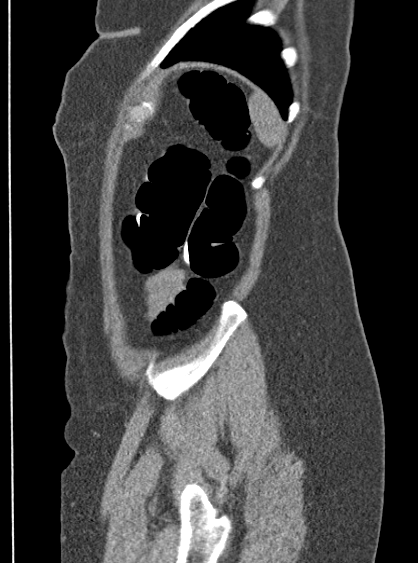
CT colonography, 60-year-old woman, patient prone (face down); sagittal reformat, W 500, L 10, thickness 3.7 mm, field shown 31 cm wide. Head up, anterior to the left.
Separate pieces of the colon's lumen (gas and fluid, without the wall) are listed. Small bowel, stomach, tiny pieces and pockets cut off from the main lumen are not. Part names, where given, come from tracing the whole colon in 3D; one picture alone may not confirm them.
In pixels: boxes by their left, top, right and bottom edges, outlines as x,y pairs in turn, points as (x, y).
The plane lies 12 cm left of the midline. Colon lumen: 4 pieces.
1. Transverse colon: outline (173,149,203,155,208,165,203,168,209,177,183,240,174,247,176,255,160,268,145,260,148,269,143,270,124,234,124,223,131,218,139,230,141,217,151,216,138,206,137,196,143,184,158,185,149,178,149,170); 3.6 cm wide; gas, with bright residue at its wall.
2. Descending colon running into the left colic (splenic) flexure: outline (193,72,215,73,226,85,233,85,243,96,248,124,244,131,246,139,240,147,226,145,224,137,215,137,206,124,196,117,191,107,192,98,182,89,183,78); 3.4 cm wide; gas-filled, no fluid.
3. Descending colon: outline (222,176,238,183,243,214,238,227,230,234,230,240,211,241,208,245,212,248,233,245,236,260,223,273,204,275,185,260,185,244,189,242,202,212,213,209,207,204,207,197,215,180); 2.5 cm wide; under 5% fluid, contrast-tagged, about 520 HU, up to 5 mm deep, fluid at (l=185, t=243, r=191, b=262).
4. Descending colon: (l=230, t=160, r=246, b=175); 1.0 cm wide; no fluid.